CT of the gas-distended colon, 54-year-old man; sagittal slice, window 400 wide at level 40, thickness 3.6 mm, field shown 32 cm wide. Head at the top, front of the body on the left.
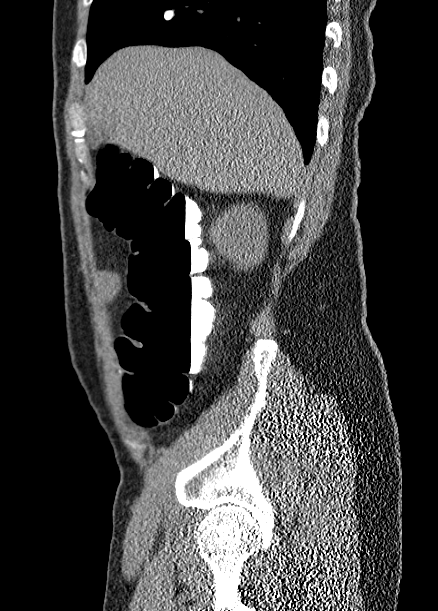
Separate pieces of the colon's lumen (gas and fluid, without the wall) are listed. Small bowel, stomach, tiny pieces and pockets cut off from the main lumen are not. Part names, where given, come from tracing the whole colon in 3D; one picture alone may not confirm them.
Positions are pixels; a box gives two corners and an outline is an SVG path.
Patient supine: fluid settles along the posterior wall.
The plane lies 9 cm right of the midline. The open lumen of the colon shows in 2 places.
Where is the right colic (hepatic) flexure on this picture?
x1=99 y1=148 x2=113 y2=164, 0.6 cm wide, no fluid.
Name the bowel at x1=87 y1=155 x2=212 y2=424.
Stretch from the ascending colon to the cecum, 4.4 cm wide, fluid fills about 15%, contrast-tagged, about 1250 HU, up to 22 mm deep, fluid at x1=183 y1=198 x2=212 y2=372 and x1=187 y1=378 x2=192 y2=391.